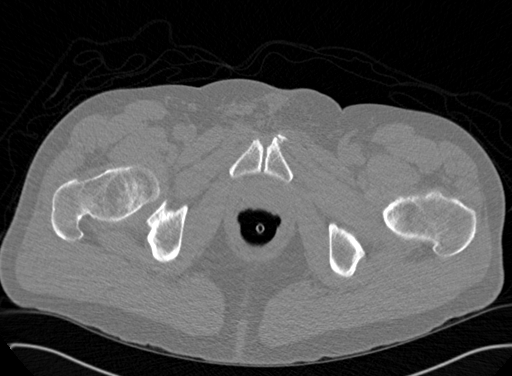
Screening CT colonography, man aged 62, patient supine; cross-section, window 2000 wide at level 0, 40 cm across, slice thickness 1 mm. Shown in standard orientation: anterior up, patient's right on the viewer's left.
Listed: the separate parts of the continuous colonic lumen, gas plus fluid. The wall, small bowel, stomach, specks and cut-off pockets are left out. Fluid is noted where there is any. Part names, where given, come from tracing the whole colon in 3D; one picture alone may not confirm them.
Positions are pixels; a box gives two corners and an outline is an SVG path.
The slice lies about 18 cm below the top of the iliac crests. One piece of colon lumen.
1. Rectum, near the midline: x1=238 y1=210 x2=279 y2=243; 2.5 cm wide.